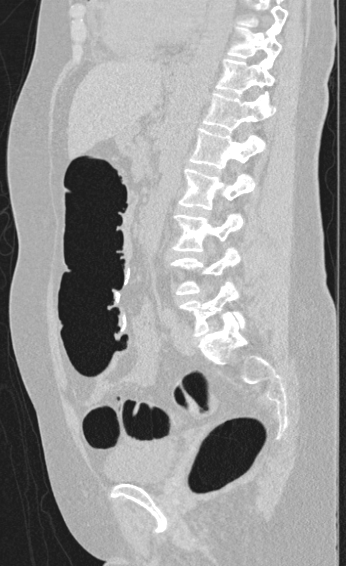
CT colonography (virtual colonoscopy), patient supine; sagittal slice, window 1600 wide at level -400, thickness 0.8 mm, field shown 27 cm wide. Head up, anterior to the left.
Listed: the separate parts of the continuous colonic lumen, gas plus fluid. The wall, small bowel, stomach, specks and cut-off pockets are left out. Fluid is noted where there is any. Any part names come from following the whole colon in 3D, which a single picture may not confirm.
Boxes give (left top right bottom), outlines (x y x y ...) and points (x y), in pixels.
The plane lies 2 cm left of the midline. The open lumen of the colon shows in 6 places.
1. Transverse colon: (58 157 130 376); 4.2 cm wide; a little fluid, contrast-tagged, about 350 HU, up to 6 mm deep, fluid at (123 265 130 284).
2. Sigmoid colon: (83 406 118 447); 2.8 cm wide.
3. Sigmoid colon: (123 400 168 439); 2.3 cm wide.
4. Sigmoid colon: (175 388 185 405); 0.6 cm wide.
5. Sigmoid colon: outline (194 373 201 375 205 382 205 405 207 407 206 409 204 409 189 394 183 384 184 378); 1.6 cm wide.
6. Rectum near the sigmoid colon: outline (234 419 252 419 263 427 265 437 252 463 242 474 219 488 200 492 193 490 189 476 202 443 217 427); 4.0 cm wide.